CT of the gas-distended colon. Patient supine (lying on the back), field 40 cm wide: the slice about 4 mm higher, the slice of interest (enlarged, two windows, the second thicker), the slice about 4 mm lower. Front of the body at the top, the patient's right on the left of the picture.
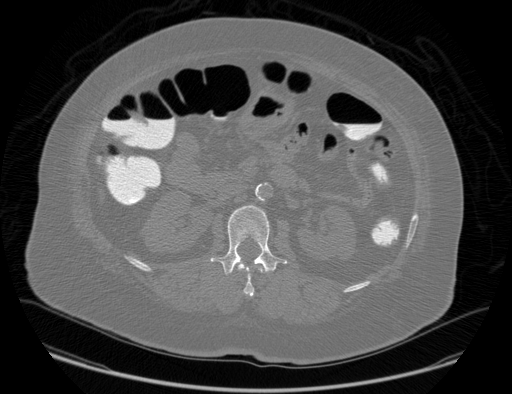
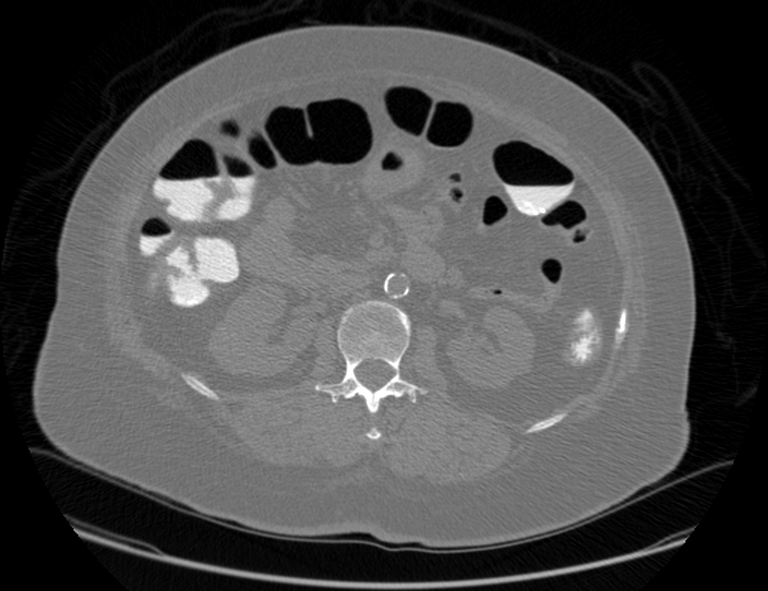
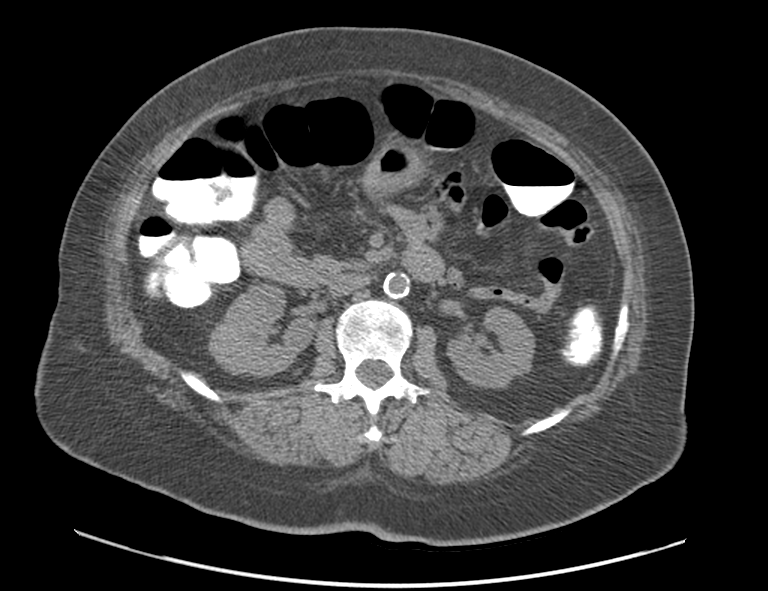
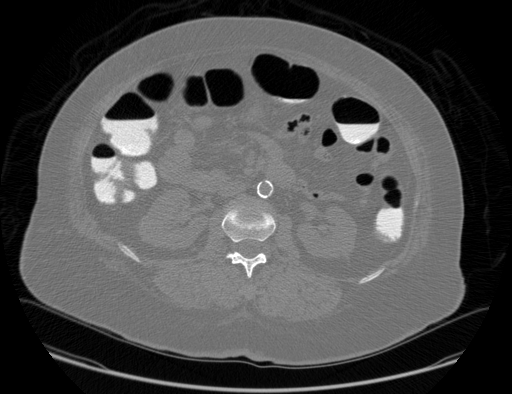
Level: about 10 cm above the top of the iliac crests.
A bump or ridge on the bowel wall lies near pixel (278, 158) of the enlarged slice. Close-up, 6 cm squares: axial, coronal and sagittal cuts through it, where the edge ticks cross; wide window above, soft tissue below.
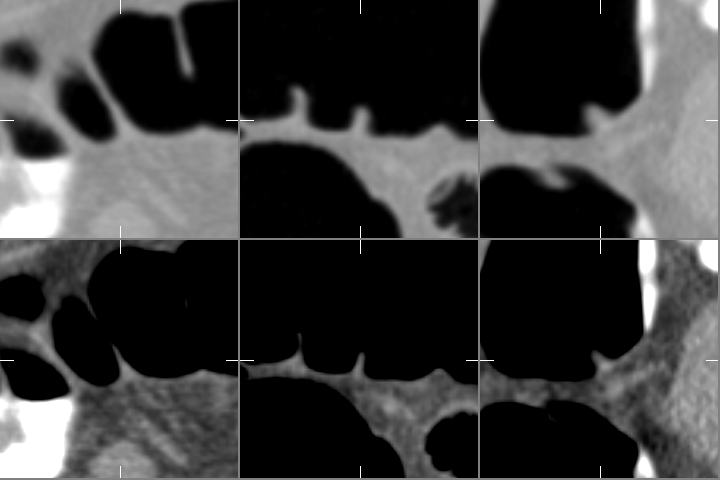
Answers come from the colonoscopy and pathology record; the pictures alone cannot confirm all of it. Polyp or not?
No polyp was recorded on CT or at colonoscopy, so this is likely a fold or residue.